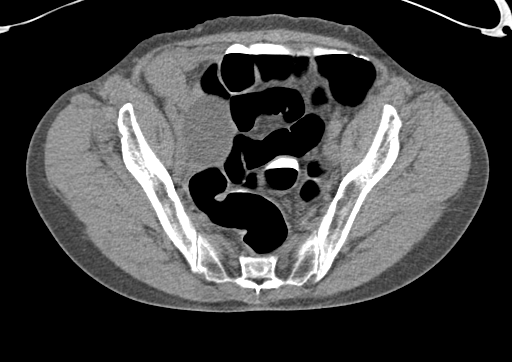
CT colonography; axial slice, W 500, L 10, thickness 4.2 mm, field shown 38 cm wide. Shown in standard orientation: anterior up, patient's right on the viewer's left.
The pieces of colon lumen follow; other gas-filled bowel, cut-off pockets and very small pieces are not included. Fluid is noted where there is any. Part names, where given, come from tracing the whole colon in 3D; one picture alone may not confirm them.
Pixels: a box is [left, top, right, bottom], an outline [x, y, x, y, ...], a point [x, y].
The fluid lies against the front wall of the bowel, so the patient is prone.
The slice lies about 7 cm below the top of the iliac crests. 5 separate pieces of colon lumen.
Sigmoid colon, near the midline, at outline [208, 170, 216, 170, 225, 181, 224, 188, 212, 196, 215, 202, 222, 203, 229, 195, 237, 193, 261, 197, 278, 210, 285, 226, 283, 239, 268, 250, 257, 250, 244, 240, 249, 232, 247, 227, 214, 221, 199, 207, 190, 188, 192, 178]: 2.7 cm wide. Sigmoid colon, near the midline, at outline [248, 45, 262, 45, 289, 51, 308, 49, 317, 52, 309, 58, 288, 60, 283, 73, 277, 66, 269, 66, 265, 74, 256, 58, 254, 71, 249, 69, 248, 84, 239, 90, 231, 90, 222, 73, 224, 58, 231, 53, 230, 49]: 2.1 cm wide, fluid fills about 40%, contrast-tagged, about 700 HU, fluid at outline [248, 45, 262, 45, 281, 48, 289, 51, 308, 49, 317, 52, 312, 57, 294, 61, 288, 60, 288, 58, 283, 55, 259, 54, 255, 57, 255, 68, 254, 71, 252, 71, 252, 58, 250, 55, 231, 53, 229, 51, 235, 47]. Sigmoid colon, near the midline, at [266, 159, 296, 188]: 2.1 cm wide, about 35% fluid, tagged bright, near 690 HU, up to 10 mm deep, fluid at [266, 159, 296, 171]. Sigmoid colon, on the patient's left, at [302, 183, 316, 197]: 0.9 cm wide. Sigmoid colon, on the patient's left, at [321, 55, 373, 102]: 2.9 cm wide, gas, with bright residue at its wall.